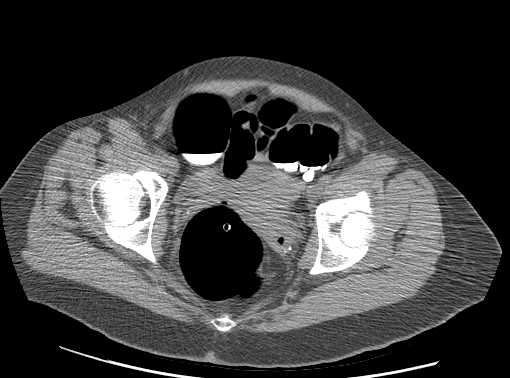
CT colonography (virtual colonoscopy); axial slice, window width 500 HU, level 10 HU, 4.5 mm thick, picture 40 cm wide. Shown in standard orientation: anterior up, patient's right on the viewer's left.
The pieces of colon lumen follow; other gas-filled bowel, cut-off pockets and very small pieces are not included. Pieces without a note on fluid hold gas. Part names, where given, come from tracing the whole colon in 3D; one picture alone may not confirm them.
In pixels: boxes by their left, top, right and bottom edges, outlines as x,y pairs in turn, points as (x, y).
The fluid lies against the back wall of the bowel, so the patient is supine (lying on the back).
Level: about 13 cm below the top of the iliac crests. 3 separate pieces of colon lumen.
1. Loop of colon, on the patient's right: (l=175, t=95, r=229, b=163); 4.0 cm wide; fluid fills about 10%, tagged bright, near 1040 HU, up to 9 mm deep, fluid at (l=184, t=152, r=219, b=163).
2. Loop of colon: (l=180, t=208, r=260, b=299); 5.7 cm wide.
3. Loop of colon, on the patient's left: (l=270, t=125, r=335, b=180); 3.0 cm wide; fluid fills about 20%, tagged (950 HU), fluid at (l=273, t=159, r=326, b=180).